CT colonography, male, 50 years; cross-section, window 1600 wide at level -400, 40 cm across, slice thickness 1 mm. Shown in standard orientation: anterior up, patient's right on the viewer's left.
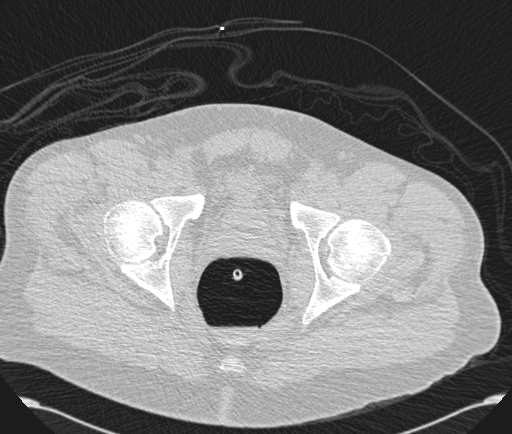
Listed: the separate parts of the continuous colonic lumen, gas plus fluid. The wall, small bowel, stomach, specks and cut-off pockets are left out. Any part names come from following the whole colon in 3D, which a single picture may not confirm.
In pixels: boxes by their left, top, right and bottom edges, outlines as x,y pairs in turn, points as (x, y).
The fluid lies against the posterior wall of the bowel, so the patient is supine (face up).
The slice lies about 15 cm below the iliac crests. Colon lumen: one piece.
1. Rectum, near the midline: (l=197, t=258, r=281, b=348); 5.8 cm wide; 15% of it is fluid, untagged (60 HU), up to 20 mm deep, fluid at (l=206, t=324, r=255, b=348).
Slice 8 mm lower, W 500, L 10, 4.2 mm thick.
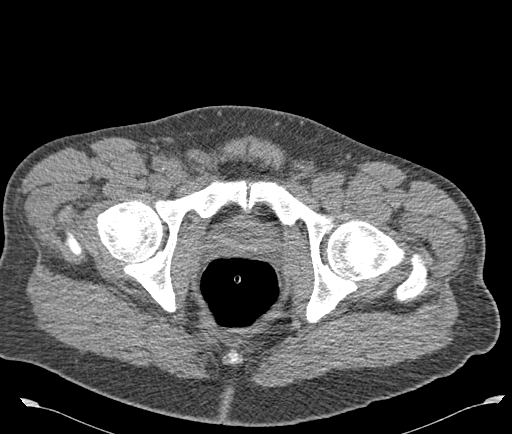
One piece of colon lumen.
1. Rectum, near the midline: (l=202, t=260, r=277, b=332); 4.8 cm wide; a little fluid, up to 6 mm deep, fluid at (l=222, t=325, r=237, b=332).
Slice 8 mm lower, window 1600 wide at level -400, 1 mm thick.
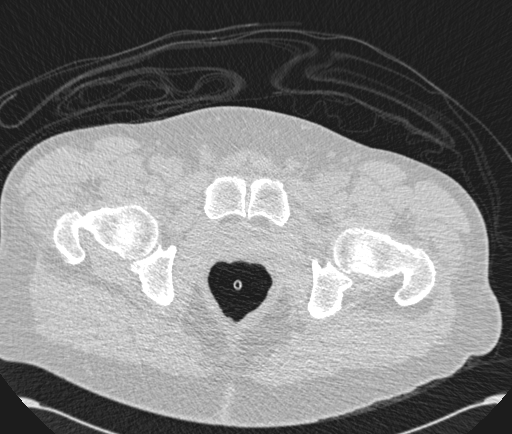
The open lumen of the colon shows in one place.
1. Rectum, near the midline: (l=208, t=262, r=271, b=320); 3.9 cm wide; filled with gas.